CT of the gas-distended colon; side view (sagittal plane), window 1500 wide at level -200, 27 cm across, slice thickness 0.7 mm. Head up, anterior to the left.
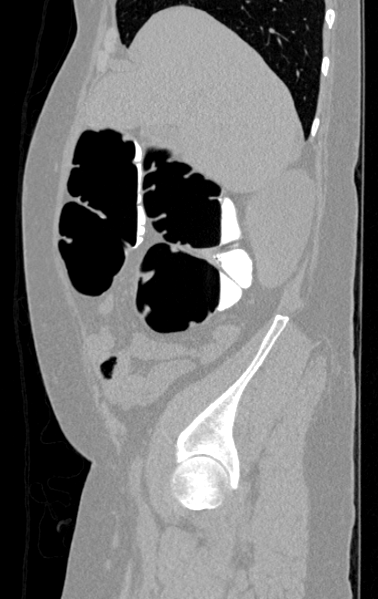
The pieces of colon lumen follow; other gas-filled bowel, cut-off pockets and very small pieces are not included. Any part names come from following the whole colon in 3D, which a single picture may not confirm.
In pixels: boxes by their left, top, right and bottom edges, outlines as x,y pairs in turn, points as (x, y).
The fluid lies against the posterior wall of the bowel, so the patient is supine (face up).
The plane lies 8 cm right of the midline. The open lumen of the colon shows in 3 places.
1. Transverse colon running into the hepatic flexure: (l=59, t=130, r=144, b=295); 4.6 cm wide; fluid fills about 5%, tagged bright, near 780 HU, fluid at (l=132, t=140, r=141, b=202) and (l=134, t=205, r=144, b=246).
2. Ascending colon near the cecum: outline (156,244,168,245,173,254,180,251,202,259,217,270,251,270,251,284,241,290,240,298,232,305,208,309,201,321,189,320,183,330,157,331,146,321,151,311,148,304,144,303,141,311,137,307,140,279,143,285,155,274,153,268,142,270,142,262); 4.7 cm wide; fluid fills about 15%, tagged (820 HU), up to 28 mm deep, fluid at (l=214, t=270, r=252, b=310).
3. Ascending colon near the hepatic flexure: outline (152,149,165,151,167,163,189,166,183,178,200,174,223,190,224,197,233,205,240,230,237,244,194,247,179,239,174,243,163,236,166,229,159,232,154,227,153,221,167,214,148,216,144,205,144,194,156,188,154,183,143,188,144,177,157,170,154,160,144,168,146,154); 4.5 cm wide; about 15% fluid, tagged bright, near 780 HU, up to 17 mm deep, fluid at (l=217, t=190, r=240, b=246).